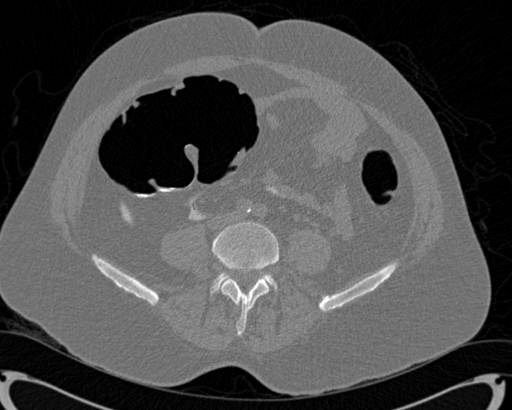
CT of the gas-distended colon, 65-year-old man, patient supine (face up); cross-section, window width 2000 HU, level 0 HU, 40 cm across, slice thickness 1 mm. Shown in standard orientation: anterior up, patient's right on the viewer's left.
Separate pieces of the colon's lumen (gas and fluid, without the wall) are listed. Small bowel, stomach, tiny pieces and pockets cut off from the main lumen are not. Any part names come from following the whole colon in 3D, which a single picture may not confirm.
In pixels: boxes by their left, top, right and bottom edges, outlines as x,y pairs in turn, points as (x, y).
The slice lies about 1 cm below the top of the iliac crests. The open lumen of the colon shows in 2 places.
Cecum near the ascending colon, on the patient's right, at (l=99, t=76, r=258, b=196): 5.4 cm wide, a little fluid, tagged (660 HU), up to 5 mm deep, fluid at (l=159, t=186, r=176, b=191) and (l=135, t=192, r=144, b=196). Sigmoid-descending junction, on the patient's left, at (l=362, t=151, r=396, b=203): 2.6 cm wide, gas-filled, no fluid.
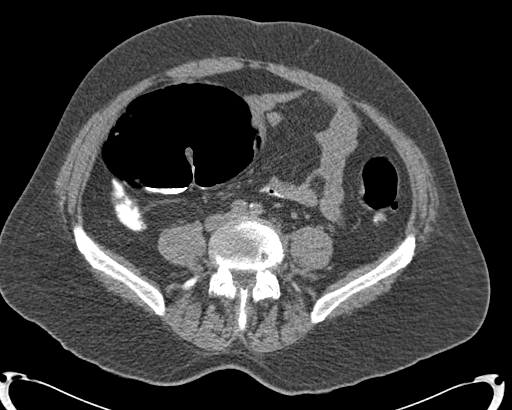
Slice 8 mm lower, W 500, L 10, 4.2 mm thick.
The open lumen of the colon shows in 2 places.
Cecum near the ascending colon, on the patient's right, at (l=104, t=84, r=252, b=192): 5.3 cm wide, under 5% fluid, tagged (720 HU), up to 5 mm deep, fluid at (l=147, t=186, r=185, b=192). Sigmoid-descending junction, on the patient's left, at (l=364, t=159, r=395, b=207): 2.4 cm wide, gas-filled, no fluid.
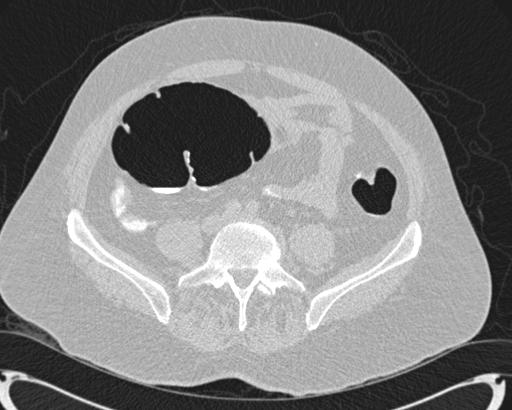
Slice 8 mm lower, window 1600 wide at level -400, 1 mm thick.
2 separate pieces of colon lumen.
Cecum near the ascending colon, on the patient's right, at (l=112, t=83, r=269, b=192): 5.8 cm wide, under 5% fluid, tagged bright, near 1120 HU, up to 5 mm deep, fluid at (l=152, t=187, r=179, b=192). Sigmoid-descending junction, on the patient's left, at outline (381,168,386,169,393,176,395,187,389,209,384,213,374,213,367,211,363,207,353,194,352,189,355,182,360,179,372,186,375,183,376,173): 2.2 cm wide, gas-filled, no fluid.